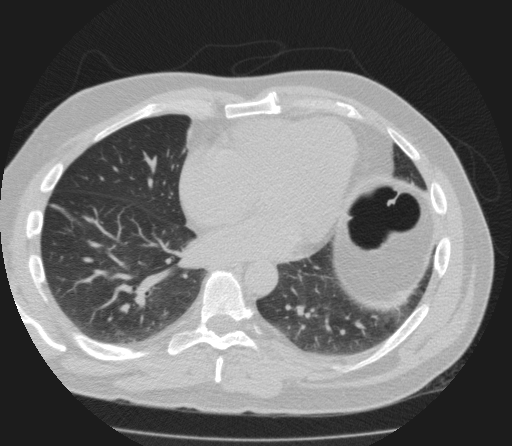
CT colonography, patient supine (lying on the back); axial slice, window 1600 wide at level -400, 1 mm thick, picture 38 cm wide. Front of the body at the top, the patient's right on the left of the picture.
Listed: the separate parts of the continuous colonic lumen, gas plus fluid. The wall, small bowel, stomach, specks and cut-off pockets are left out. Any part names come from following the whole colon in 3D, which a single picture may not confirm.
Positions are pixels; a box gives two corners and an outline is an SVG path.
Level: about 24 cm above the top of the iliac crests. Colon lumen: one piece.
1. Splenic flexure, on the patient's left: outline M381 188L396 192L386 200L387 207L394 205L402 194L411 196L417 203L418 216L411 227L403 230L390 229L378 245L366 248L351 237L349 223L354 217L351 210L359 199L371 197Z; 2.8 cm wide; no fluid.